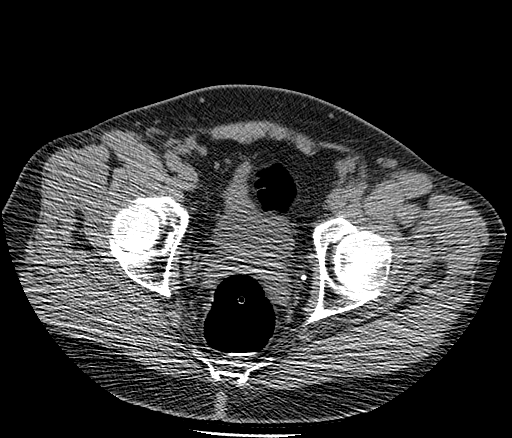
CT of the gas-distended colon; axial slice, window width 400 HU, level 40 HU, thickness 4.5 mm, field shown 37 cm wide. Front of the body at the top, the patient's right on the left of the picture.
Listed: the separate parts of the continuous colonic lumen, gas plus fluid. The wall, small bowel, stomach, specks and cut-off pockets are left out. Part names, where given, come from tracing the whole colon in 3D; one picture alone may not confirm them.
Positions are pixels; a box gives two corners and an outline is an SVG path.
Patient supine (face up): fluid settles along the posterior wall.
The slice lies about 13 cm below the iliac crests. The open lumen of the colon shows in 2 places.
1. Rectum, near the midline: x1=205 y1=276 x2=273 y2=358; 4.2 cm wide; about 5% fluid, tagged (220 HU), up to 6 mm deep, fluid at x1=223 y1=350 x2=254 y2=358.
2. Sigmoid colon, near the midline: x1=256 y1=170 x2=291 y2=207; 1.7 cm wide; no fluid.
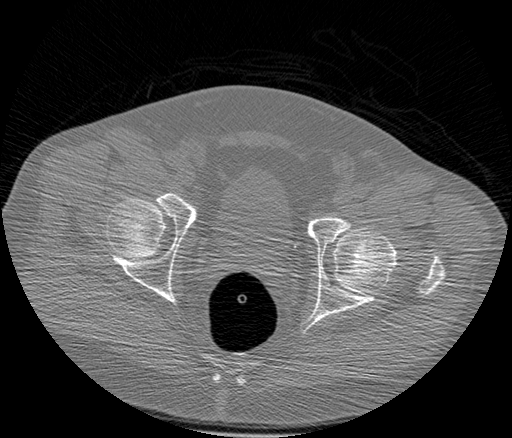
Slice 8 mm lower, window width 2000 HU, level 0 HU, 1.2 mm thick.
One piece of colon lumen.
1. Rectum, near the midline: x1=210 y1=273 x2=276 y2=355; 4.6 cm wide; a little fluid, contrast-tagged, about 220 HU, up to 4 mm deep, fluid at x1=229 y1=350 x2=246 y2=355.
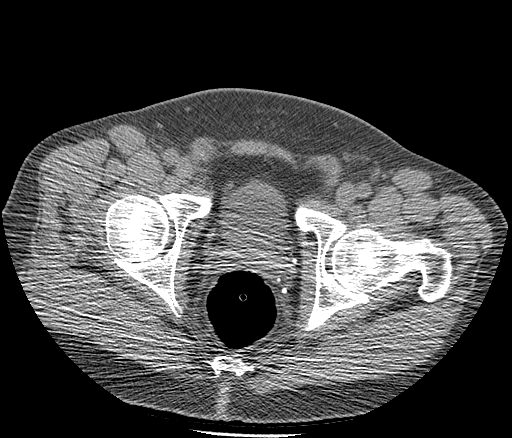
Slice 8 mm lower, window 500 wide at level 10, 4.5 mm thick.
The open lumen of the colon shows in one place.
1. Rectum, near the midline: x1=208 y1=272 x2=275 y2=347; 4.3 cm wide; gas-filled; some tagged residue lies along the wall.